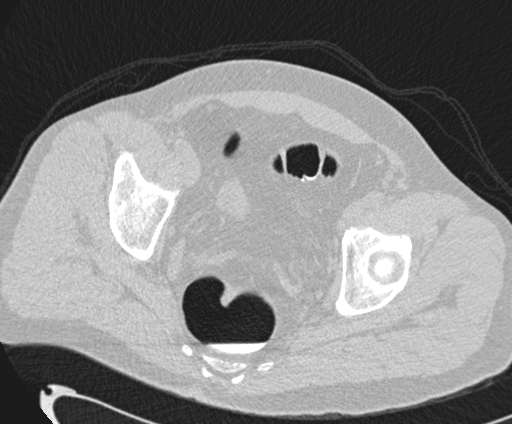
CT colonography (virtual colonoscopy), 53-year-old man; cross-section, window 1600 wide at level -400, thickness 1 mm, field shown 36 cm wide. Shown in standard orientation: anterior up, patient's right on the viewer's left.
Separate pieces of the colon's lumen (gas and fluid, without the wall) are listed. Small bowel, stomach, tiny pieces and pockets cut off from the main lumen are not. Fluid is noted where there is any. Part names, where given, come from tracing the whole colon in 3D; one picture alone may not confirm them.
In pixels: boxes by their left, top, right and bottom edges, outlines as x,y pairs in turn, points as (x, y).
Position: supine, as the fluid layers on the back side.
Level: about 12 cm below the iliac crests. 3 separate pieces of colon lumen.
Rectum near the sigmoid colon, near the midline, at (l=183, t=278, r=273, b=353): 3.6 cm wide, 10% of it is fluid, tagged bright, near 750 HU, up to 9 mm deep, fluid at (l=206, t=341, r=264, b=353). Sigmoid colon, on the patient's left, at (l=287, t=145, r=318, b=177): 1.9 cm wide. Sigmoid colon, on the patient's left, at (l=322, t=156, r=335, b=175): 0.8 cm wide.